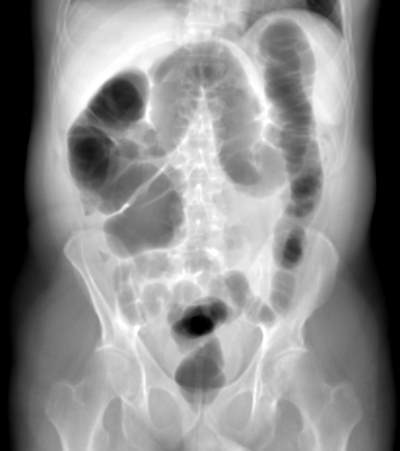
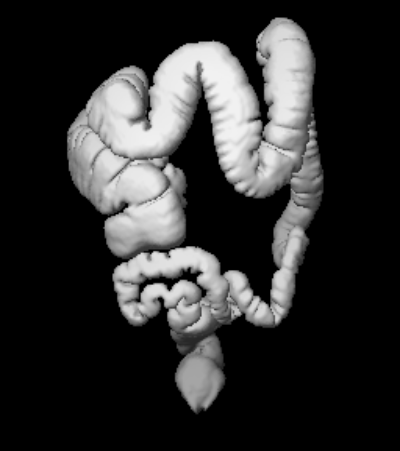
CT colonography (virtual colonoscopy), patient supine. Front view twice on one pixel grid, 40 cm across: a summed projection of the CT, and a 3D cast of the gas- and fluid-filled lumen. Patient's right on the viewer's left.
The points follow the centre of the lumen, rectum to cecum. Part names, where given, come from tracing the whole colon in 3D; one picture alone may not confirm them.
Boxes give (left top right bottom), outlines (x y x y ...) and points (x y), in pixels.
Rectum: (195 404) -> (187 377) -> (208 358) -> (202 340).
Rectosigmoid region: (202 340) -> (192 328) -> (213 312).
Sigmoid colon: (213 312) -> (196 322) -> (188 326) -> (186 303) -> (173 295) -> (147 308) -> (129 303) -> (127 272) -> (160 266) -> (198 259) -> (218 290) -> (223 316) -> (237 295) -> (239 284) -> (258 316) -> (282 298) -> (291 260) -> (296 244).
Junction of the sigmoid and descending colon: (296 244) -> (293 250) -> (285 247) -> (289 230).
Descending colon: (289 230) -> (308 198) -> (306 173) -> (299 140) -> (291 103) -> (279 68) -> (274 49).
Left colic (splenic) flexure: (274 49) -> (283 39) -> (290 71).
Transverse colon: (290 71) -> (293 108) -> (285 146) -> (265 178) -> (238 162) -> (235 124) -> (229 86) -> (204 62) -> (175 86) -> (170 124) -> (143 144) -> (119 119) -> (112 106).
Hepatic flexure: (112 106) -> (130 91) -> (116 112).
Ascending colon: (116 112) -> (88 138) -> (91 157) -> (99 167).
Upper cecum or lowest ascending colon: (99 167) -> (129 179).
Cecum: (129 179) -> (153 207) -> (154 217).
Centerline length 200 cm. It holds 2,240 mL of gas and 20 mL of fluid. The lumen is widest in the cecum (5.6 cm). The splenic flexure is 19 cm and the hepatic flexure 13 cm above the iliac crests.